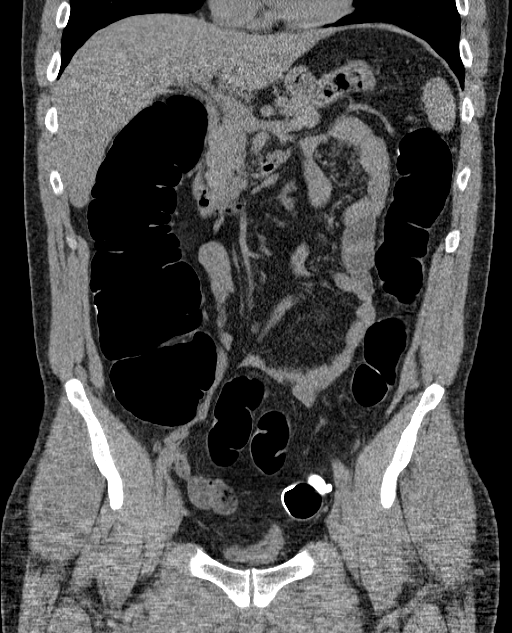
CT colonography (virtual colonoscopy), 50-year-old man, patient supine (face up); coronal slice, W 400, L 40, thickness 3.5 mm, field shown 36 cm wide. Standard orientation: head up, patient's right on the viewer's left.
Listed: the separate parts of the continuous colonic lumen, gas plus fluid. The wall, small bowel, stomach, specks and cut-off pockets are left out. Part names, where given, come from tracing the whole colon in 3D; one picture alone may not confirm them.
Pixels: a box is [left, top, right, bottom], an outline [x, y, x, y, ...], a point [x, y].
The open lumen of the colon shows in 9 places.
1. Stretch from the right colic (hepatic) flexure to the upper cecum or lowest ascending colon, on the patient's right: [89, 98, 204, 358]; 5.7 cm wide; gas-filled, no fluid.
2. Cecum, on the patient's right: [111, 334, 214, 424]; 4.9 cm wide; filled with gas.
3. Sigmoid colon, near the midline: outline [236, 379, 246, 379, 256, 384, 260, 396, 252, 407, 246, 403, 242, 408, 250, 419, 246, 441, 240, 446, 228, 445, 226, 451, 235, 453, 234, 458, 228, 462, 220, 462, 213, 457, 210, 434, 220, 421, 216, 416, 216, 408, 224, 388]; 2.2 cm wide; gas only.
4. Sigmoid colon, near the midline: outline [269, 413, 279, 414, 283, 419, 286, 429, 286, 440, 269, 459, 272, 462, 282, 455, 281, 464, 274, 470, 266, 471, 257, 464, 254, 458, 252, 444, 256, 436, 264, 436, 271, 432, 272, 428, 270, 426, 260, 426, 261, 420]; 1.6 cm wide; filled with gas.
5. Sigmoid colon, on the patient's left: [285, 485, 318, 516]; 1.9 cm wide; gas, with bright residue at its wall.
6. Sigmoid colon, on the patient's left: [311, 478, 328, 491]; 0.7 cm wide; filled with fluid, tagged (1740 HU).
7. Junction of the sigmoid and descending colon, on the patient's left: [354, 365, 385, 404]; 2.1 cm wide; gas-filled, no fluid.
8. Junction of the sigmoid and descending colon, on the patient's left: [366, 321, 403, 382]; 2.6 cm wide; filled with gas.
9. Descending colon, on the patient's left: outline [416, 131, 432, 133, 444, 143, 450, 156, 450, 174, 442, 206, 426, 226, 396, 217, 427, 235, 423, 254, 394, 253, 419, 264, 419, 286, 405, 300, 386, 289, 388, 281, 380, 276, 377, 255, 386, 241, 397, 184, 415, 173, 401, 172, 398, 161, 403, 141]; 3.2 cm wide; gas-filled, no fluid.